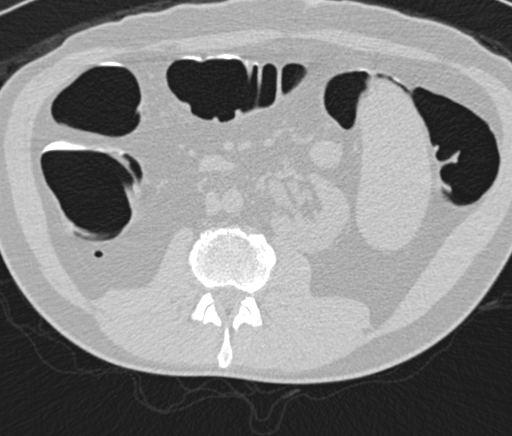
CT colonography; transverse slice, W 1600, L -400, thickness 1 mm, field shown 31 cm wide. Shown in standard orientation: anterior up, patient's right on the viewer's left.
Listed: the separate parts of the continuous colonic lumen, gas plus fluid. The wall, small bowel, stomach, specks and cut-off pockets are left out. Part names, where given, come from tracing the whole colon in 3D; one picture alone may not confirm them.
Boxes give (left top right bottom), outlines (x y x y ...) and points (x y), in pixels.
The fluid lies against the front wall of the bowel, so the patient is prone (face down).
Height: about 5 cm above the iliac crests. Colon lumen: 8 pieces.
1. Colon, on the patient's right: (41 142 132 237); 4.1 cm wide; fluid fills about 5%, tagged bright, near 760 HU, up to 7 mm deep, fluid at (44 142 97 153).
2. Colon, on the patient's right: (52 62 139 135); 4.0 cm wide; under 5% fluid, tagged (470 HU), up to 4 mm deep, fluid at (98 62 122 67).
3. Colon, on the patient's right: (125 155 140 177); 0.5 cm wide; filled with gas.
4. Colon, near the midline: (167 54 257 121); 3.6 cm wide; 5% of it is fluid, tagged bright, near 400 HU, up to 6 mm deep, fluid at (185 54 238 62).
5. Colon, near the midline: (258 64 275 106); 0.9 cm wide; gas only.
6. Colon, on the patient's left: (282 64 303 92); 1.1 cm wide; filled with gas.
7. Colon, on the patient's left: outline (353 72 364 72 367 75 364 80 364 88 359 92 356 99 353 122 348 128 345 128 328 112 325 104 325 93 328 83 334 77); 2.0 cm wide; gas-filled, no fluid.
8. Colon, on the patient's left: outline (416 88 464 107 483 121 493 135 497 170 491 184 477 199 460 204 448 195 452 187 442 179 441 170 445 165 456 164 461 151 438 159 440 146 432 143 412 96); 2.8 cm wide; gas only.
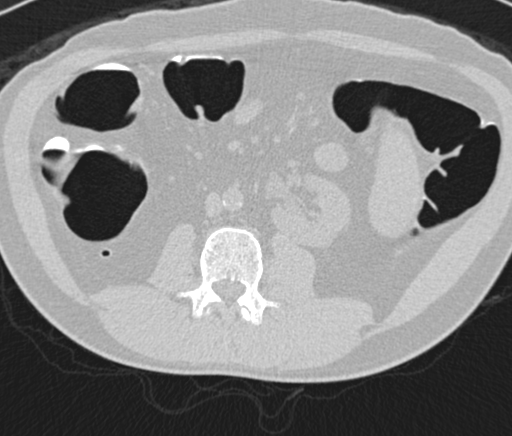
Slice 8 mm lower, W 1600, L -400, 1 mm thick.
Colon lumen: 4 pieces.
1. Colon, on the patient's right: outline (56 137 64 138 70 147 101 146 105 153 134 171 140 170 144 176 144 196 117 234 87 239 69 226 64 210 71 200 62 189 83 152 63 149 57 156 44 156 45 145); 4.2 cm wide; fluid fills about 10%, contrast-tagged, about 920 HU, fluid at (45 137 104 153).
2. Colon, on the patient's right: (56 64 138 130); 3.6 cm wide; fluid fills about 5%, tagged (750 HU), up to 5 mm deep, fluid at (91 64 129 71).
3. Colon, near the midline: (164 55 243 120); 3.0 cm wide; 5% of it is fluid, tagged bright, near 360 HU, up to 7 mm deep, fluid at (172 55 211 65).
4. Colon, on the patient's left: outline (367 81 410 87 449 100 473 111 480 129 496 128 499 150 494 175 476 203 433 225 420 223 418 218 425 201 438 212 425 191 427 178 435 170 446 177 448 173 441 163 457 157 464 145 459 143 444 153 440 153 438 146 428 150 406 116 378 103 370 108 365 128 353 130 338 116 334 95 350 82); 3.0 cm wide; no fluid.
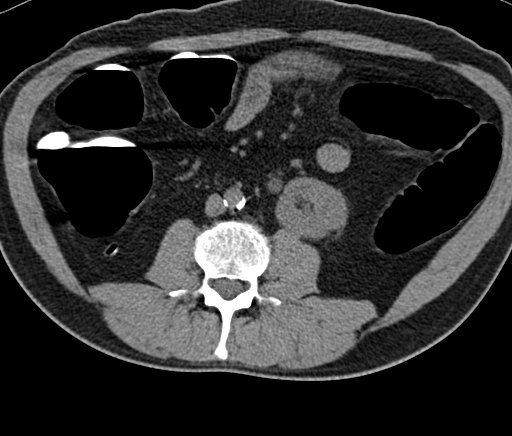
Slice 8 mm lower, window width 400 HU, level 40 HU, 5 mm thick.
5 separate pieces of colon lumen.
1. Colon, on the patient's right: (39 133 150 215); 4.2 cm wide; fluid fills about 15%, contrast-tagged, about 950 HU, fluid at (39 133 134 149).
2. Colon, on the patient's right: (60 65 141 128); 3.7 cm wide; about 5% fluid, contrast-tagged, about 750 HU, up to 4 mm deep, fluid at (95 65 128 71).
3. Colon, near the midline: (161 52 235 126); 3.3 cm wide; about 10% fluid, tagged bright, near 430 HU, up to 6 mm deep, fluid at (171 52 232 61).
4. Colon, on the patient's left: outline (365 86 393 86 432 101 448 101 472 112 477 120 453 144 415 146 399 136 371 131 345 112 343 103 348 93); 3.0 cm wide; filled with gas.
5. Colon, on the patient's left: outline (484 125 497 134 499 152 481 196 449 227 403 249 385 248 378 238 383 219 389 213 401 212 406 194 414 187 424 194 425 188 418 182 420 176 436 164 444 167 446 158 461 150); 3.2 cm wide; filled with gas.